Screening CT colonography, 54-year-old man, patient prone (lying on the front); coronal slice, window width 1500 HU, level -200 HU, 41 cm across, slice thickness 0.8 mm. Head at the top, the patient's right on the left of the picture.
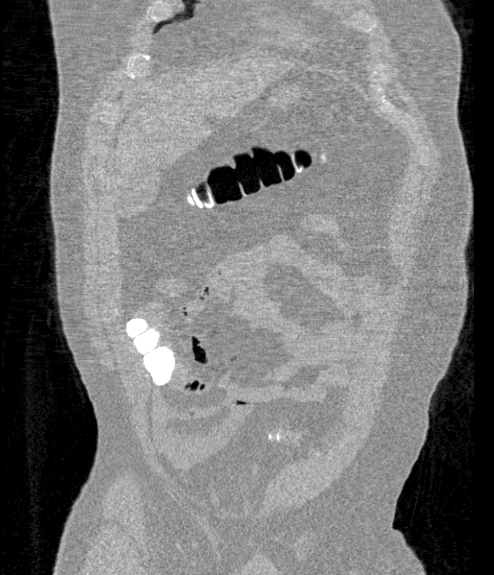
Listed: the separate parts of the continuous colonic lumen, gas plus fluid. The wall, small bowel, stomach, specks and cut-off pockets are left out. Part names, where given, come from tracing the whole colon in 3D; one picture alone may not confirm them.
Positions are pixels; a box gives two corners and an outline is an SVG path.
The open lumen of the colon shows in 3 places.
1. Cecum, on the patient's right: outline M136 318L144 319L148 323V327L159 334L151 348L167 347L173 353V369L169 380L163 384L157 385L153 381L150 372L143 364L144 355L139 353L133 344V338L126 330L127 323Z; 2.4 cm wide; fluid-filled, almost no gas, tagged bright, near 1450 HU.
2. Transverse colon near the right colic (hepatic) flexure, across the midline: outline M254 148L273 155L283 152L289 156L292 176L284 179L282 170L278 169L280 181L260 185L258 190L247 194L243 186L239 185L241 197L238 199H227L222 203L215 200L209 207L188 202L191 190L201 184H208L212 170L222 167L235 169V156L247 155L253 158Z; 2.6 cm wide; about 15% fluid, tagged bright, near 470 HU, fluid at x1=187 y1=184 x2=214 y2=207.
3. Transverse colon, on the patient's left: x1=292 y1=151 x2=310 y2=170; 1.0 cm wide; almost all gas.